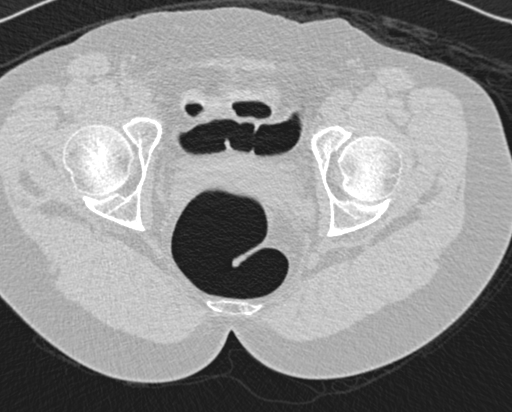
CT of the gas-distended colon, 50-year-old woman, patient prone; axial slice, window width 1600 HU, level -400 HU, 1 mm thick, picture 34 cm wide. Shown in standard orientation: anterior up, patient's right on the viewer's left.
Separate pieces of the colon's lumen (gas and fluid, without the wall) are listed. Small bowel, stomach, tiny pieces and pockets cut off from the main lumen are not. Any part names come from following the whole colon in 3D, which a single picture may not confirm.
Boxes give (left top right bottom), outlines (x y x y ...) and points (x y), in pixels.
Height: about 14 cm below the iliac crests. One piece of colon lumen.
Rectum near the sigmoid colon, near the midline, at (172 191 287 298): 4.6 cm wide, filled with gas.